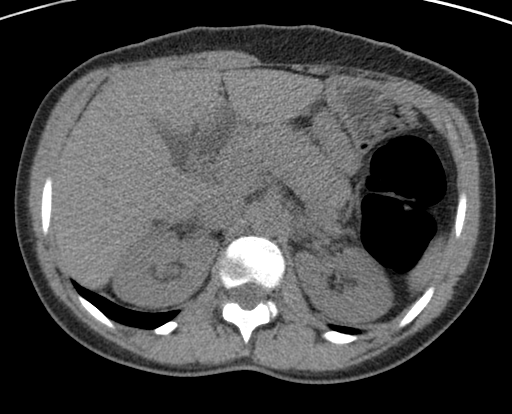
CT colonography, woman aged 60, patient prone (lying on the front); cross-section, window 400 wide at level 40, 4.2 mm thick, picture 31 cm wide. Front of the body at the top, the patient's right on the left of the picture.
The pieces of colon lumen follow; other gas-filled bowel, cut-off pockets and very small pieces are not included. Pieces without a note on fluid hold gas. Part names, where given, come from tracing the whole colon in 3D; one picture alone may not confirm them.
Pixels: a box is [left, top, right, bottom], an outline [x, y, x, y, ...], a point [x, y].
The slice lies about 11 cm above the iliac crests. Colon lumen: 2 pieces.
1. Splenic flexure, on the patient's left: outline [368, 196, 393, 200, 404, 214, 415, 212, 428, 216, 433, 223, 434, 231, 407, 267, 400, 266, 408, 260, 407, 256, 391, 255, 389, 262, 384, 263, 367, 247, 363, 237, 363, 204]; 2.9 cm wide.
2. Splenic flexure, on the patient's left: [372, 138, 444, 203]; 3.1 cm wide.